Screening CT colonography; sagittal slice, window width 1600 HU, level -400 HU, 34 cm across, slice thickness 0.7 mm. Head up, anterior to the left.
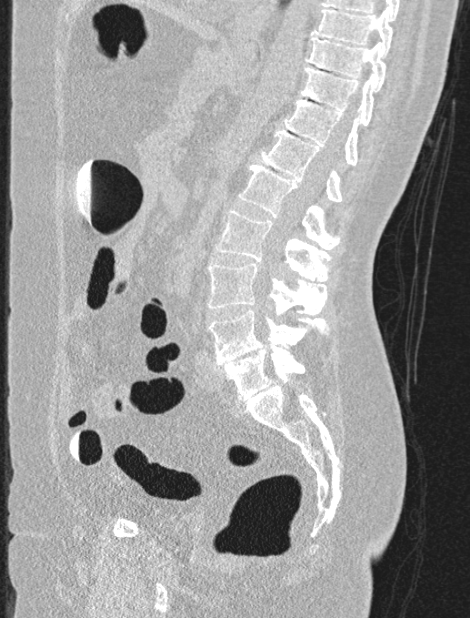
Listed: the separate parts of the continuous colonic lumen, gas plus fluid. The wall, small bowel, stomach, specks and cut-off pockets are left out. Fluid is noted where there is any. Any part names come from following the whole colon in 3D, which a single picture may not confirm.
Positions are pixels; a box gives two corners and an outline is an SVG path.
The fluid lies against the anterior wall of the bowel, so the patient is prone.
The plane lies in the midline. 6 separate pieces of colon lumen.
1. Colonic loop: x1=70 y1=430 x2=101 y2=464; 2.1 cm wide; fluid fills about 25%, contrast-tagged, about 750 HU, up to 9 mm deep, fluid at x1=70 y1=432 x2=81 y2=459.
2. Colonic loop: x1=76 y1=161 x2=142 y2=232; 4.5 cm wide; 25% of it is fluid, contrast-tagged, about 520 HU, up to 14 mm deep, fluid at x1=76 y1=161 x2=94 y2=221.
3. Colonic loop: x1=94 y1=4 x2=145 y2=57; 2.6 cm wide.
4. Colonic loop: outline M124 445L134 447L136 452L137 449L140 450L145 456V461L150 465L155 463L178 473L189 474L198 483L199 494L185 499L149 494L117 464L115 453Z; 2.1 cm wide.
5. Colonic loop: x1=215 y1=476 x2=300 y2=555; 4.2 cm wide.
6. Colonic loop: x1=230 y1=446 x2=256 y2=465; 1.3 cm wide.